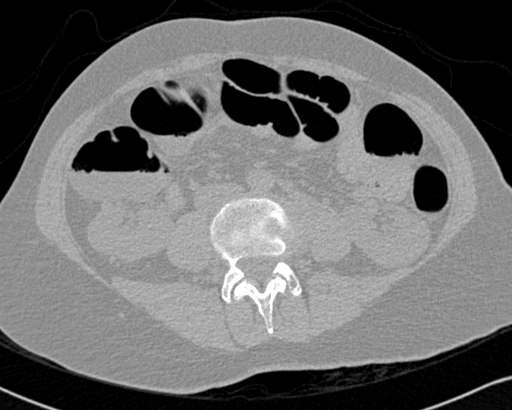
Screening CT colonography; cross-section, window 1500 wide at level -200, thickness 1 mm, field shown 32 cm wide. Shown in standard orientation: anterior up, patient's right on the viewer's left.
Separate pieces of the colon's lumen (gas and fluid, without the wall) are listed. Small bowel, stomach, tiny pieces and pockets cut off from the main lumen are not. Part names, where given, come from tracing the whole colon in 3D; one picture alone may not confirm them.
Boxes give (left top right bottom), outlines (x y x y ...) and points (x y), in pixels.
Position: supine (face up), as the fluid layers on the posterior side.
Level: about 1 cm above the iliac crests. Colon lumen: 4 pieces.
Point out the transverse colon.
On the patient's right, outline (149 88 154 89 168 105 171 104 170 101 186 104 200 118 200 126 186 132 185 135 159 134 140 127 133 120 131 109 136 98), 2.2 cm wide, gas only; on the patient's left, (364 104 421 155), 3.0 cm wide, gas-filled, no fluid.
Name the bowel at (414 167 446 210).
Descending colon near the sigmoid colon, 2.1 cm wide, filled with gas.
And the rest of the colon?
Ascending colon, on the patient's right, (70 127 161 203), 3.7 cm wide, 50% of it is fluid, untagged (20 HU), up to 22 mm deep, fluid at (70 168 161 203).